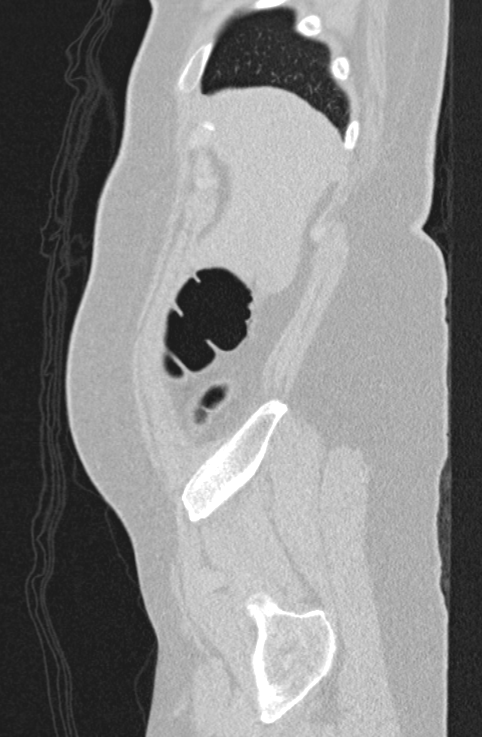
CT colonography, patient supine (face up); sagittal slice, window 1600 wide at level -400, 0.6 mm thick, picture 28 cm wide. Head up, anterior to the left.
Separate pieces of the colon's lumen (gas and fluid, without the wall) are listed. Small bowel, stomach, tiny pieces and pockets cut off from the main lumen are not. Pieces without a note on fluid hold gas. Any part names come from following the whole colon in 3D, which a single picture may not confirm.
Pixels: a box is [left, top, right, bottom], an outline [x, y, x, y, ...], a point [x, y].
The plane lies 12 cm right of the midline. The open lumen of the colon shows in 2 places.
Ascending colon near the cecum at [166, 269, 251, 370]: 3.5 cm wide. Cecum near the ascending colon at [166, 356, 181, 374]: 0.6 cm wide.